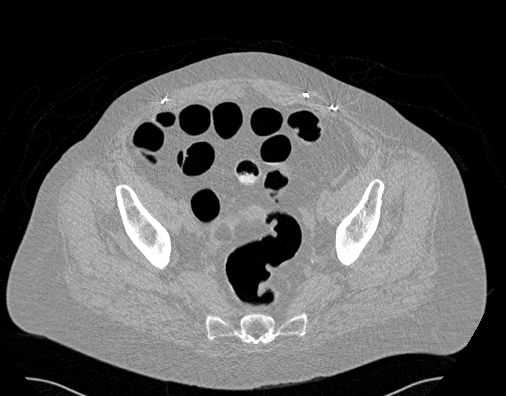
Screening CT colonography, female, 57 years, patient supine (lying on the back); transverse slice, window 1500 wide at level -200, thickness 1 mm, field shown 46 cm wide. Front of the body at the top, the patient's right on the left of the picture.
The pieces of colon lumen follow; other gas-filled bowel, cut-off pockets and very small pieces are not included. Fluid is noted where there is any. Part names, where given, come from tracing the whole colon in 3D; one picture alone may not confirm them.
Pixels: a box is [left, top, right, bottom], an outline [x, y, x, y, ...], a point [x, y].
The slice lies about 10 cm below the top of the iliac crests. The open lumen of the colon shows in 3 places.
1. Sigmoid colon near the rectum, near the midline: outline [276, 213, 295, 220, 300, 231, 299, 245, 291, 257, 277, 265, 265, 263, 264, 268, 269, 275, 257, 284, 256, 295, 261, 297, 270, 292, 271, 301, 253, 303, 242, 300, 227, 274, 228, 257, 249, 243, 261, 241, 267, 236, 276, 238, 278, 233, 274, 228, 278, 224, 277, 218, 272, 217, 267, 221, 269, 215]; 3.5 cm wide.
2. Sigmoid colon, near the midline: [265, 171, 287, 189]; 1.5 cm wide.
3. Sigmoid colon, on the patient's left: [288, 111, 319, 140]; 1.8 cm wide.